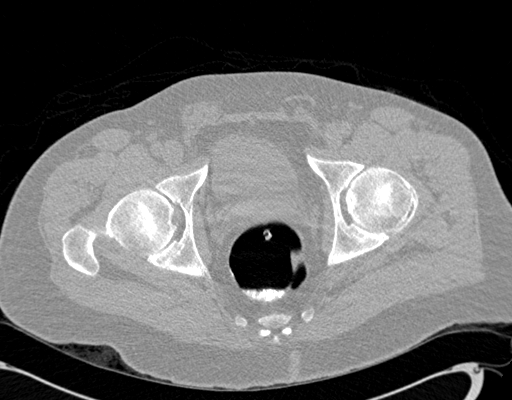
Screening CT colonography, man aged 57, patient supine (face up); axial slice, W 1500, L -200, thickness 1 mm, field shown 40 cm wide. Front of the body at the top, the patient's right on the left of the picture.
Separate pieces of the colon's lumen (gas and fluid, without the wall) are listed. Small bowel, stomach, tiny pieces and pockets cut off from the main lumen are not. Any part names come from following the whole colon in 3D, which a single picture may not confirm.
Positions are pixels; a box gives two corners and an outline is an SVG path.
Height: about 15 cm below the top of the iliac crests. One piece of colon lumen.
Colonic loop, near the midline, at x1=230 y1=224 x2=305 y2=288: 4.5 cm wide, gas-filled; some tagged residue lies along the wall.
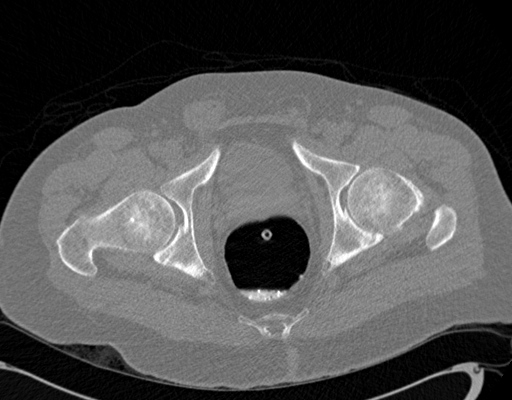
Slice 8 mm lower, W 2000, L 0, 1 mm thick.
Colon lumen: one piece.
Colonic loop, near the midline, at x1=225 y1=218 x2=309 y2=288: 5.2 cm wide, gas, with bright residue at its wall.
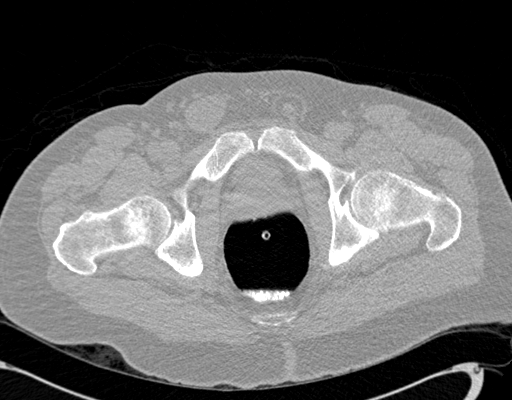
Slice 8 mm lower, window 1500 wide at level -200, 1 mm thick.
The open lumen of the colon shows in one place.
Colonic loop, near the midline, at x1=224 y1=214 x2=309 y2=289: 5.4 cm wide, gas-filled; some tagged residue lies along the wall.